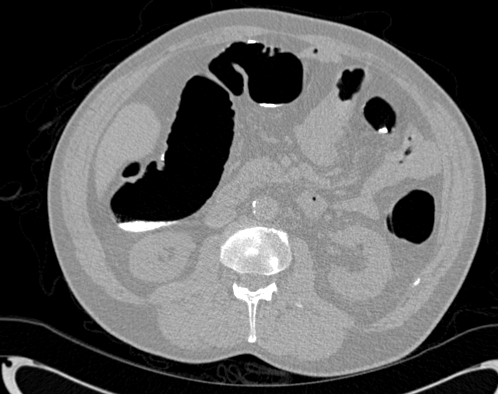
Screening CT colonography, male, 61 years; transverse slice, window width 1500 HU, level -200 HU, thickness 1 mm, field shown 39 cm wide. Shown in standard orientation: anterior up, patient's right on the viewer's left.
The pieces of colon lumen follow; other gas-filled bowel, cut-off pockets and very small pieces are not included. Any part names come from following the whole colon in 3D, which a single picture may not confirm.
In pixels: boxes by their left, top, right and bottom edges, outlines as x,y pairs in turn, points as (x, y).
Position: supine, as the fluid layers on the back side.
The slice lies about 6 cm above the iliac crests. Colon lumen: 5 pieces.
Transverse colon running into the hepatic flexure, on the patient's right, at outline (194,76,204,77,227,92,234,113,232,138,219,180,210,196,178,222,142,231,125,230,119,225,121,218,113,211,111,200,126,183,141,179,151,162,155,162,158,171,164,169,167,140,181,95): 4.7 cm wide, fluid fills about 5%, contrast-tagged, about 700 HU, up to 10 mm deep, fluid at (l=119, t=219, r=178, b=231). Hepatic flexure running into the ascending colon, on the patient's right, at (l=123, t=163, r=138, b=176): 0.8 cm wide, gas only. Transverse colon, across the midline, at (l=209, t=42, r=302, b=102): 3.7 cm wide, gas, with bright residue at its wall. Transverse colon, on the patient's left, at (l=364, t=97, r=394, b=131): 2.0 cm wide, gas-filled; some tagged residue lies along the wall. Descending colon, on the patient's left, at (l=392, t=190, r=433, b=242): 3.2 cm wide, no fluid.